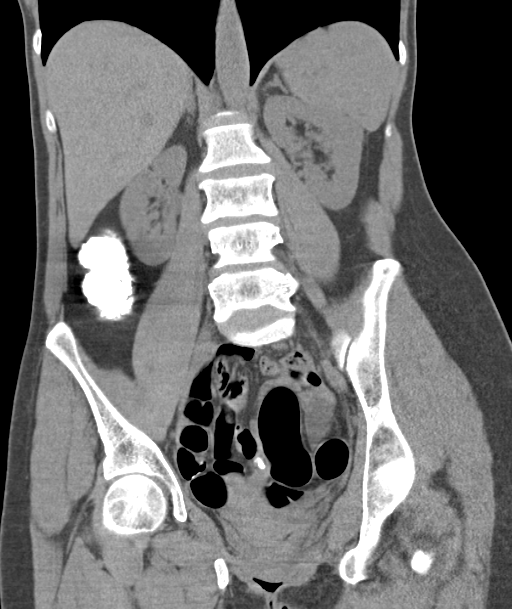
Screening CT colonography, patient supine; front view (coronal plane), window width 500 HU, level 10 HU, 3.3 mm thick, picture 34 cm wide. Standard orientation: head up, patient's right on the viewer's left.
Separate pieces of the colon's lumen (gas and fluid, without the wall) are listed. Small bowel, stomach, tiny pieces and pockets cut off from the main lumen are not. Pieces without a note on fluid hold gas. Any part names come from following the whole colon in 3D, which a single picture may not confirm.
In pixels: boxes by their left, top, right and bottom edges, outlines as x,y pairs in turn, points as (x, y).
Colon lumen: 3 pieces.
Ascending colon near the hepatic flexure, on the patient's right, at (l=79, t=238, r=130, b=317): 2.9 cm wide, filled with fluid, tagged bright, near 1260 HU. Sigmoid colon, near the midline, at (l=259, t=389, r=310, b=484): 2.5 cm wide. Sigmoid colon, on the patient's left, at (l=316, t=441, r=347, b=478): 1.9 cm wide.